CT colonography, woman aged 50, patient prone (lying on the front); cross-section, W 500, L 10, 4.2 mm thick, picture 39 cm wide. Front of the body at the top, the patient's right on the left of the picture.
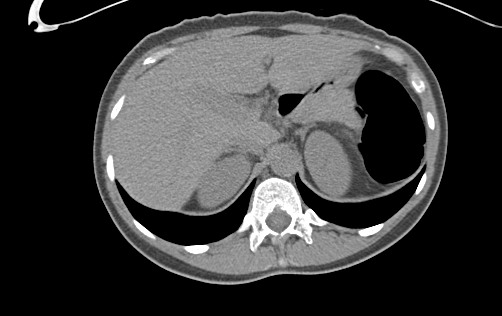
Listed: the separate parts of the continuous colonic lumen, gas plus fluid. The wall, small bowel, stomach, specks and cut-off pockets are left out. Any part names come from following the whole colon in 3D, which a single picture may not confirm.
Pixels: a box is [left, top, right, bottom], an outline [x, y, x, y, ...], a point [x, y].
The slice lies about 16 cm above the iliac crests. Colon lumen: one piece.
Splenic flexure, on the patient's left, at [357, 72, 423, 181]: 4.6 cm wide, no fluid.